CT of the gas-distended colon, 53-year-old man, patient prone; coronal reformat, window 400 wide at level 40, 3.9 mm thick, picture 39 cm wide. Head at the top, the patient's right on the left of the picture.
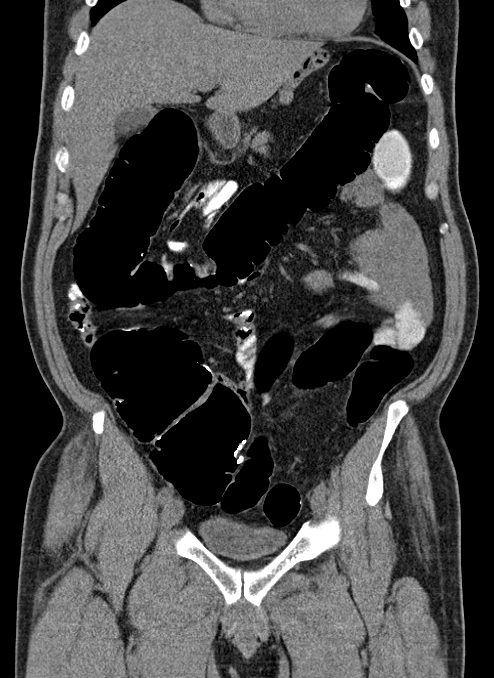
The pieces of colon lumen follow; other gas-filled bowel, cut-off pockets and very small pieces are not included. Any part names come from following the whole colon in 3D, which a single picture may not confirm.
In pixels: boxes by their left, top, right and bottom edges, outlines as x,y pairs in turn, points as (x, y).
9 separate pieces of colon lumen.
Transverse colon, on the patient's right, at outline (165,110,189,120,197,151,192,167,172,190,157,226,147,237,145,251,139,253,140,259,129,270,128,277,134,277,143,264,153,264,161,268,168,284,179,286,148,302,112,306,93,301,76,278,74,251,81,244,78,239,91,227,99,208,107,208,100,199,107,179,115,178,111,171,116,162,120,160,127,167,131,164,120,155,121,151,144,134): 4.7 cm wide, gas, with bright residue at its wall. Ascending colon near the cecum, on the patient's right, at outline (158,328,183,335,178,339,180,343,194,343,201,358,195,363,210,374,210,379,160,431,142,439,118,409,117,402,122,404,126,398,111,395,102,384,120,370,114,368,99,378,92,353,101,339,113,333,151,332): 6.1 cm wide, gas-filled, no fluid. Cecum, on the patient's right, at outline (218,385,238,399,248,415,249,427,232,453,236,465,223,471,230,478,218,500,198,503,181,493,160,471,152,455,163,450,156,442,205,405): 5.2 cm wide, gas-filled; some tagged residue lies along the wall. Transverse colon near the splenic flexure, on the patient's left, at outline (368,50,385,53,402,67,406,91,396,100,357,77,364,93,386,104,387,125,377,139,396,131,411,147,408,182,397,189,383,183,374,171,376,142,370,138,370,150,362,150,369,158,365,168,338,181,324,207,305,206,286,221,278,241,264,239,263,258,249,261,247,275,235,275,230,284,201,283,219,267,204,249,212,229,248,187,266,189,274,176,285,182,282,169,330,111,344,104,331,99,331,72,348,69,344,60,352,52): 4.3 cm wide, 10% of it is fluid, near 160 HU, fluid at (l=372, t=131, r=413, b=189). Sigmoid colon, near the midline, at outline (258,444,263,446,271,464,270,472,266,476,266,489,252,505,239,510,229,510,223,504,225,495,230,486,237,481,238,474,254,458,251,450): 2.4 cm wide, no fluid. Sigmoid colon, on the patient's left, at (l=264, t=485, r=298, b=524): 2.6 cm wide, gas only. Sigmoid colon, near the midline, at (l=268, t=354, r=279, b=372): 0.7 cm wide, part gas, part fluid. Sigmoid colon, on the patient's left, at outline (348,326,363,329,369,337,355,365,344,375,320,383,297,382,296,365,301,356,326,334): 3.3 cm wide, filled with gas. Junction of the sigmoid and descending colon, on the patient's left, at outline (379,347,406,355,410,358,411,367,382,394,373,411,364,420,358,420,348,411,354,380,362,365,378,365,385,360,384,355,373,353): 2.6 cm wide, filled with gas.